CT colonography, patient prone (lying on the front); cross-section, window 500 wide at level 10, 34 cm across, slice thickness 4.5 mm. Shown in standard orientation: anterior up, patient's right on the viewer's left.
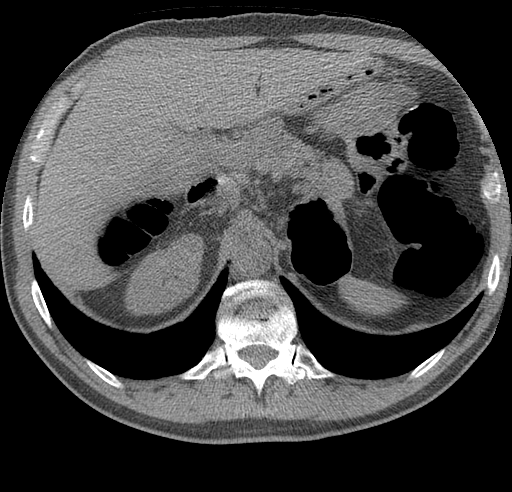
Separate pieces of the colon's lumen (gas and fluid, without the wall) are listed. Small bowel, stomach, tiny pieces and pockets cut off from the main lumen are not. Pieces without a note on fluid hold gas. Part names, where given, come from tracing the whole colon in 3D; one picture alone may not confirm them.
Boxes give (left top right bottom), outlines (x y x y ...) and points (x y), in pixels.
Level: about 13 cm above the iliac crests. Colon lumen: 5 pieces.
| Part | Side | Place | Width |
| --- | --- | --- | --- |
| right colic (hepatic) flexure | on the patient's right | (101 241 126 262) | 1.0 cm |
| right colic (hepatic) flexure | on the patient's right | outline (120 221 128 224 130 227 141 231 148 237 148 241 138 249 129 252 110 233 110 231 112 230 111 228 117 225) | 1.4 cm |
| right colic (hepatic) flexure | on the patient's right | outline (145 205 151 211 155 210 155 213 158 212 166 218 164 220 166 221 165 224 161 226 163 227 161 231 151 232 148 229 148 226 144 218 139 222 133 219 132 217 129 217 129 213 136 208 144 208) | 1.1 cm |
| descending colon | on the patient's left | outline (393 177 422 184 426 194 448 200 450 214 464 218 473 229 472 239 480 240 477 259 449 292 430 292 396 275 401 257 408 250 418 252 424 246 420 241 400 240 380 206 382 187) | 3.5 cm |
| transverse colon near the splenic flexure | on the patient's left | (400 105 457 167) | 2.6 cm |